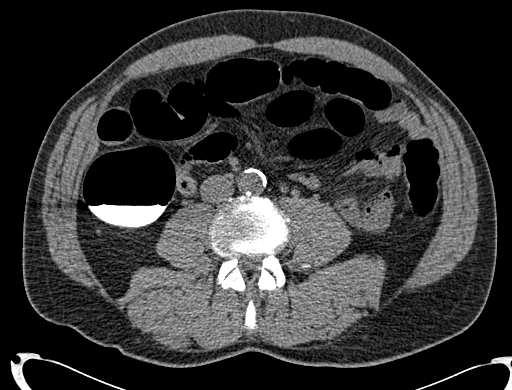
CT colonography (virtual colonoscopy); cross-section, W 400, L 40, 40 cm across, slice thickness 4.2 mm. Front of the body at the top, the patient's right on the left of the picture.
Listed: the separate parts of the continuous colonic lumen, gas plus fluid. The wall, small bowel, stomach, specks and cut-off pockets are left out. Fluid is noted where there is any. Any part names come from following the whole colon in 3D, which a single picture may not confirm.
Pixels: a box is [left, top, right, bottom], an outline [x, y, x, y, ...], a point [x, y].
Position: supine (lying on the back), as the fluid layers on the back side.
The slice lies about 2 cm above the iliac crests. 4 separate pieces of colon lumen.
| Part | Side | Place | Width | Content |
| --- | --- | --- | --- | --- |
| ascending colon | on the patient's right | [84, 149, 173, 226] | 5.8 cm | about 25% fluid, contrast-tagged, about 720 HU, up to 20 mm deep, fluid at [90, 202, 164, 226] |
| sigmoid colon | near the midline | [209, 60, 277, 101] | 3.2 cm | gas |
| sigmoid colon | on the patient's left | outline [308, 61, 319, 61, 325, 65, 332, 62, 345, 69, 359, 70, 370, 75, 387, 87, 389, 92, 387, 102, 374, 108, 368, 106, 361, 98, 343, 92, 339, 88, 330, 92, 323, 90, 320, 81, 309, 83, 302, 76, 302, 69] | 2.1 cm | gas |
| descending colon | on the patient's left | [404, 142, 437, 210] | 2.3 cm | gas |